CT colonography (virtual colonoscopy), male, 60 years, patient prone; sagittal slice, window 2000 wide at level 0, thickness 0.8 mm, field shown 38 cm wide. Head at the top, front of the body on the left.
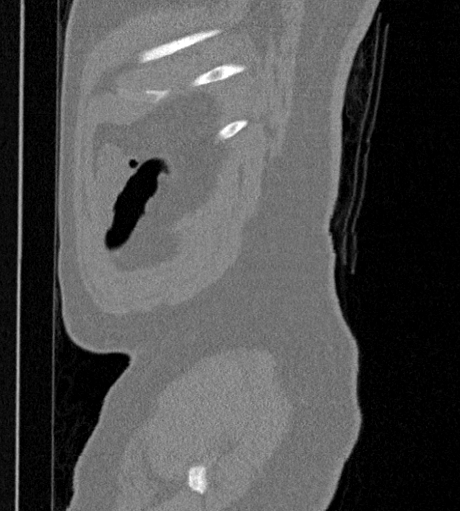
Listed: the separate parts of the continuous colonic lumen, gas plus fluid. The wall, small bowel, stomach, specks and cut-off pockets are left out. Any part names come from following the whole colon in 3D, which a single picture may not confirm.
Positions are pixels; a box gives two corners and an outline is an SVG path.
The plane lies 16 cm left of the midline. One piece of colon lumen.
1. Sigmoid colon: outline M152 159L159 160L163 167L155 178L156 187L144 203L143 212L138 216L128 237L120 244L109 247L106 237L113 226L117 199L130 178L145 162Z; 2.3 cm wide; gas-filled, no fluid.